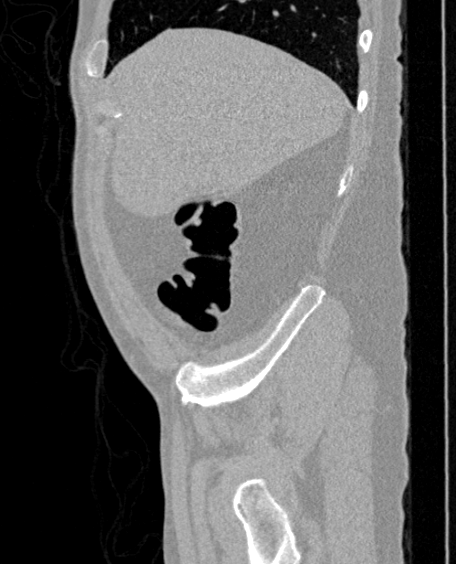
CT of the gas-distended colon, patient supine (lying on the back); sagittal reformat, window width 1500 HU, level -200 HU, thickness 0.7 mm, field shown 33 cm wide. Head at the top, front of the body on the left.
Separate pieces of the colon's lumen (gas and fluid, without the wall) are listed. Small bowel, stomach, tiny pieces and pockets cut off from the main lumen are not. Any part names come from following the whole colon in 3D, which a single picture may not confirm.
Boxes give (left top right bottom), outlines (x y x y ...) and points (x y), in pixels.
The plane lies 11 cm right of the midline. The open lumen of the colon shows in 2 places.
Stretch from the right colic (hepatic) flexure to the upper cecum or lowest ascending colon at outline (206 202 213 207 231 203 235 210 232 226 237 233 227 247 230 253 227 257 217 253 207 256 227 259 229 264 228 306 221 310 210 301 204 309 216 321 211 330 195 327 166 306 158 295 159 286 165 281 174 289 178 287 175 275 187 287 193 286 196 275 184 264 202 254 192 250 193 242 184 230 202 223 200 216): 2.5 cm wide, gas-filled, no fluid. Right colic (hepatic) flexure at (175 203 197 224): 0.9 cm wide, gas-filled, no fluid.